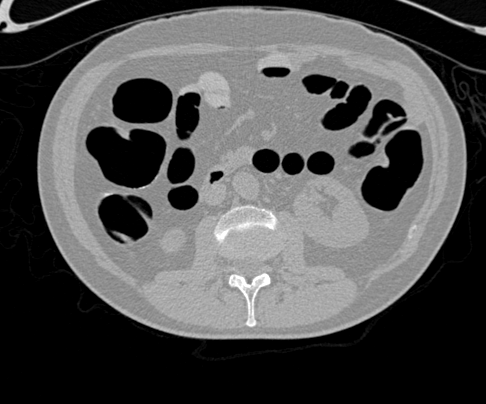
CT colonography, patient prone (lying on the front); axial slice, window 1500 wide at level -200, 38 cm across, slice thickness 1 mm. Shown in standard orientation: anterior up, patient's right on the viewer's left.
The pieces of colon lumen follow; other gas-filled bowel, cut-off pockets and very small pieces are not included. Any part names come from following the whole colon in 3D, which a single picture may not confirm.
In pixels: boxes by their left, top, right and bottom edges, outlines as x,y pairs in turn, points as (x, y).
The slice lies about 6 cm above the iliac crests. 5 separate pieces of colon lumen.
| Part | Side | Place | Width | Content |
| --- | --- | --- | --- | --- |
| loop of colon | on the patient's right | (l=86, t=127, r=165, b=187) | 3.6 cm | no fluid |
| loop of colon | on the patient's right | outline (112,195,118,195,126,200,143,219,147,227,143,235,134,239,123,232,110,229,109,231,123,242,121,242,108,233,100,217,99,207,105,198) | 2.5 cm | gas-filled, no fluid |
| loop of colon | on the patient's right | (l=113, t=79, r=171, b=122) | 3.4 cm | filled with gas |
| loop of colon | on the patient's right | (l=128, t=196, r=151, b=216) | 0.6 cm | filled with gas |
| loop of colon | on the patient's left | outline (406,130,413,130,419,136,421,168,394,208,378,208,364,198,363,183,374,167,389,166,386,145,397,133) | 3.2 cm | filled with gas |